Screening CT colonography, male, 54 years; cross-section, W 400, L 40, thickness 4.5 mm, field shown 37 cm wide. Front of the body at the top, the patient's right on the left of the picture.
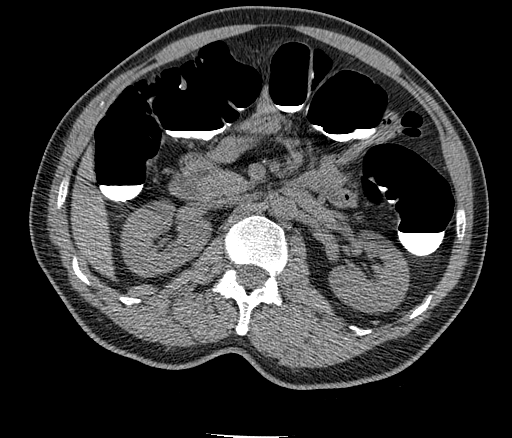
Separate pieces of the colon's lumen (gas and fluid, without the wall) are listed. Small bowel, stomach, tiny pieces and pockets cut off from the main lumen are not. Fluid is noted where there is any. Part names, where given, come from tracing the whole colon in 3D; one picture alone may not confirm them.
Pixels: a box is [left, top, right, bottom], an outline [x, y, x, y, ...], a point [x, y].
The fluid lies against the posterior wall of the bowel, so the patient is supine.
Height: about 8 cm above the iliac crests. 7 separate pieces of colon lumen.
1. Hepatic flexure running into the ascending colon, on the patient's right: [96, 87, 159, 200]; 3.4 cm wide; fluid fills about 10%, contrast-tagged, about 1240 HU, up to 13 mm deep, fluid at [100, 183, 141, 200].
2. Transverse colon running into the hepatic flexure, on the patient's right: outline [216, 42, 224, 44, 231, 59, 248, 77, 257, 78, 257, 94, 245, 106, 238, 106, 223, 94, 224, 102, 237, 116, 227, 121, 221, 111, 215, 110, 213, 121, 223, 129, 208, 138, 172, 135, 162, 123, 163, 113, 154, 110, 160, 93, 151, 88, 171, 69, 177, 71, 178, 90, 186, 91, 189, 85, 182, 67, 191, 61, 196, 70, 197, 60, 203, 65, 205, 58, 200, 51]; 3.3 cm wide; fluid fills about 5%, contrast-tagged, about 1040 HU, up to 9 mm deep, fluid at [167, 127, 223, 138].
3. Transverse colon, on the patient's left: [270, 43, 307, 111]; 2.5 cm wide; fluid fills about 5%, tagged bright, near 1320 HU, up to 6 mm deep, fluid at [276, 104, 301, 111].
4. Transverse colon, on the patient's left: [310, 71, 385, 139]; 4.1 cm wide; 10% of it is fluid, tagged (1090 HU), up to 9 mm deep, fluid at [314, 124, 325, 132] and [327, 128, 371, 139].
5. Transverse colon, on the patient's left: [315, 53, 328, 83]; 0.9 cm wide.
6. Descending colon, on the patient's left: outline [384, 145, 412, 152, 448, 186, 451, 213, 437, 247, 428, 253, 414, 253, 401, 241, 399, 228, 405, 215, 396, 205, 402, 198, 399, 195, 388, 198, 390, 188, 380, 184, 373, 173, 364, 173, 368, 153]; 3.4 cm wide; fluid fills about 15%, contrast-tagged, about 1090 HU, up to 17 mm deep, fluid at [399, 231, 443, 254].
7. Descending colon, on the patient's left: [364, 180, 377, 198]; 0.7 cm wide.